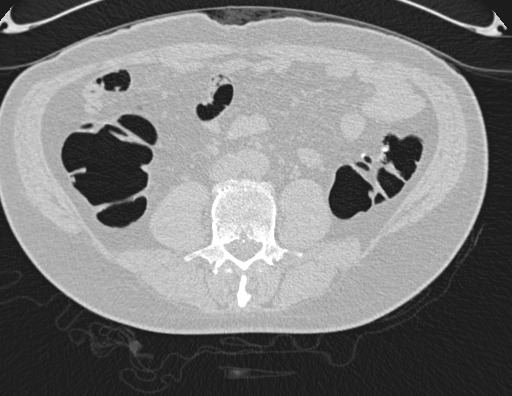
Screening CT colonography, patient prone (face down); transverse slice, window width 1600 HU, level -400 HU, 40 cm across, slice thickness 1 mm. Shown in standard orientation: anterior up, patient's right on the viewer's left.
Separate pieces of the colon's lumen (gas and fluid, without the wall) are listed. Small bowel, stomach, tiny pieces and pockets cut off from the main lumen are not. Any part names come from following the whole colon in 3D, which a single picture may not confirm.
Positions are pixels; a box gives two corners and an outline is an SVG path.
The slice lies about 1 cm above the iliac crests. The open lumen of the colon shows in 6 places.
1. Ascending colon near the cecum, on the patient's right: x1=62 y1=125 x2=151 y2=204; 4.2 cm wide; no fluid.
2. Ascending colon, on the patient's right: outline M141 197L145 199V208L143 212L136 219L125 225H108L102 222L97 216L98 213L113 205L133 202Z; 1.7 cm wide; filled with gas.
3. Cecum near the ascending colon, on the patient's right: outline M124 115L138 116L149 122L155 132L154 142L150 143L146 141L139 135L122 125L118 120Z; 1.4 cm wide; gas only.
4. Descending colon, on the patient's left: x1=329 y1=166 x2=371 y2=218; 2.9 cm wide; no fluid.
5. Descending colon, on the patient's left: outline M381 168H383L386 172L393 175L403 183L400 189L390 197L378 180V173Z; 1.4 cm wide; no fluid.
6. Descending colon, on the patient's left: outline M386 136H394L399 141L407 137L417 138L421 145L418 160H413L415 165L414 170L407 179H405L401 174V171L396 168L392 160H387L386 153L390 150V145L388 141L384 142Z; 2.0 cm wide; filled with gas.